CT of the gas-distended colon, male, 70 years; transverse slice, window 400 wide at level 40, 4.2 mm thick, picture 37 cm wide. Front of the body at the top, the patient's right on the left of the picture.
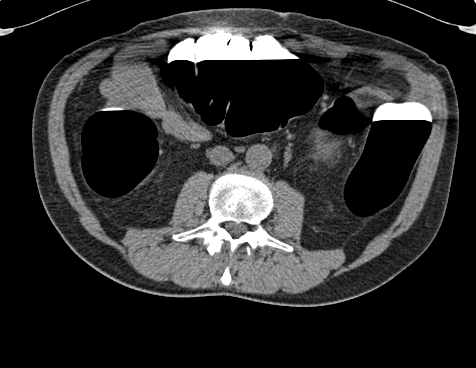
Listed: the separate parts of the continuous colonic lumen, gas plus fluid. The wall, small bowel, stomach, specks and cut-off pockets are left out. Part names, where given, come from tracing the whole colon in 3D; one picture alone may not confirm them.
Positions are pixels; a box gives two corners and an outline is an SVG path.
Patient prone: fluid settles along the front wall.
The slice lies about 5 cm above the top of the iliac crests. Colon lumen: 4 pieces.
1. Colon, on the patient's right: x1=83 y1=106 x2=157 y2=195; 4.7 cm wide; under 5% fluid, tagged bright, near 260 HU, up to 5 mm deep, fluid at x1=103 y1=106 x2=121 y2=111.
2. Colon, across the midline: x1=168 y1=32 x2=321 y2=135; 5.9 cm wide; fluid fills about 25%, tagged (850 HU), up to 26 mm deep, fluid at x1=168 y1=32 x2=298 y2=64.
3. Colon, on the patient's left: x1=323 y1=99 x2=354 y2=131; 1.9 cm wide; gas only.
4. Colon, on the patient's left: outline M406 103L422 105L428 111L430 125L426 138L395 197L371 212H360L348 201L347 186L366 148L374 116L383 105Z; 4.2 cm wide; fluid fills about 15%, contrast-tagged, about 970 HU, up to 16 mm deep, fluid at x1=374 y1=103 x2=430 y2=123.